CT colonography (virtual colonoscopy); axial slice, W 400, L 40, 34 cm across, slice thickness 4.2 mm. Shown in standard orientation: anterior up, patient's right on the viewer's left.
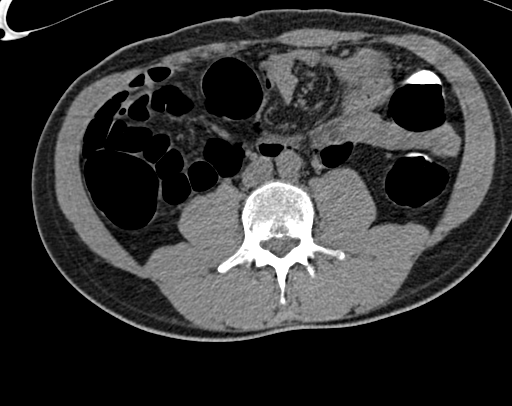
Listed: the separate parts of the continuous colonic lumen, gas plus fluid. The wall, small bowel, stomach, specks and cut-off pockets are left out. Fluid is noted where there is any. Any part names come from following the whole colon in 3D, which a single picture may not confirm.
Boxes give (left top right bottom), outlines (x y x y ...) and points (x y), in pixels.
The fluid lies against the anterior wall of the bowel, so the patient is prone (face down).
Level: about 4 cm above the top of the iliac crests. The open lumen of the colon shows in 4 places.
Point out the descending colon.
On the patient's left, outline (399 161 402 161 401 165 406 168 425 170 429 165 438 167 444 175 440 190 422 203 412 205 414 195 400 184 399 190 403 202 398 202 392 198 388 192 387 183 390 174), 1.9 cm wide.
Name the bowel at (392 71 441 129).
Transverse colon, 2.3 cm wide, 15% of it is fluid, contrast-tagged, about 1210 HU, up to 10 mm deep, fluid at (409 71 439 85).
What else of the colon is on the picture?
Ascending colon, on the patient's right, (86 151 156 227), 3.6 cm wide.
Transverse colon, on the patient's right, (204 59 256 117), 3.0 cm wide.